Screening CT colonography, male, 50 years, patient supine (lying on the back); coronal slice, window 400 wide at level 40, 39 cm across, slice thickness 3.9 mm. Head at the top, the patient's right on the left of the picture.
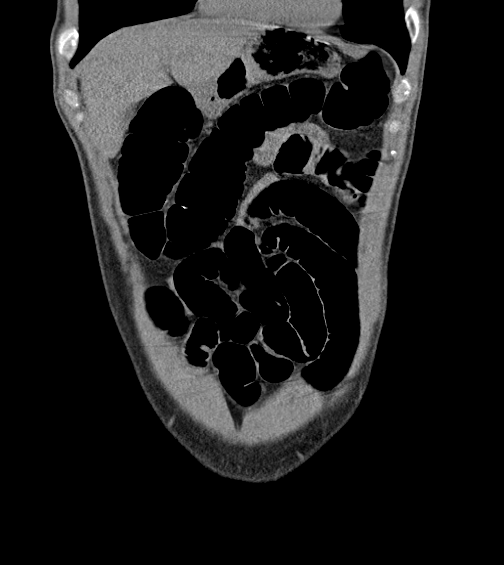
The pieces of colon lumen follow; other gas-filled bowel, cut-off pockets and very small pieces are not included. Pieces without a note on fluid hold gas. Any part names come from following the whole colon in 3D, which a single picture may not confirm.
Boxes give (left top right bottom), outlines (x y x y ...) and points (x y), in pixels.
Colon lumen: 9 pieces.
Transverse colon running into the right colic (hepatic) flexure, on the patient's right, at outline (166 88 177 88 189 95 199 114 200 127 194 135 187 124 180 129 185 140 178 138 175 142 186 146 186 156 180 162 178 177 168 191 160 194 164 199 160 207 128 213 120 190 122 149 127 138 136 134 130 129 131 123 146 101 154 94 174 94): 4.5 cm wide. Transverse colon, on the patient's right, at (130 212 164 258): 2.4 cm wide. Cecum, on the patient's right, at outline (157 289 164 290 169 293 181 306 179 320 184 323 182 331 175 333 173 330 175 325 173 324 172 326 167 326 166 324 163 324 153 311 151 305 151 293): 2.0 cm wide. Transverse colon, across the midline, at outline (307 80 323 88 318 109 262 131 260 140 251 146 250 155 243 161 241 189 239 194 230 194 236 204 233 214 222 218 226 222 222 231 214 230 214 239 208 239 208 244 197 250 180 255 167 253 168 243 174 244 168 235 168 213 173 206 189 209 177 202 178 190 186 175 192 173 191 163 203 143 214 139 215 130 224 132 220 120 235 106 242 110 242 102 251 96 258 97 266 116 262 94 279 87 285 88 294 111 290 87): 4.0 cm wide. Sigmoid colon, near the midline, at (215 344 258 401): 2.6 cm wide. Transverse colon near the splenic flexure, on the patient's left, at (324 63 387 127): 2.8 cm wide. Descending colon, on the patient's left, at (355 174 369 189): 0.9 cm wide. Descending colon, on the patient's left, at (358 160 375 174): 1.0 cm wide. Splenic flexure, on the patient's left, at (365 55 377 65): 0.6 cm wide.